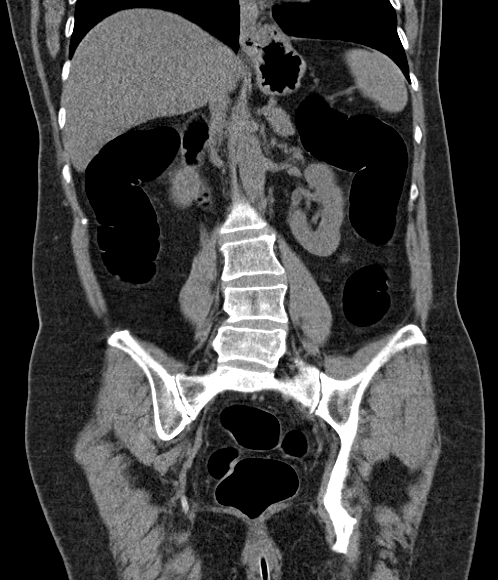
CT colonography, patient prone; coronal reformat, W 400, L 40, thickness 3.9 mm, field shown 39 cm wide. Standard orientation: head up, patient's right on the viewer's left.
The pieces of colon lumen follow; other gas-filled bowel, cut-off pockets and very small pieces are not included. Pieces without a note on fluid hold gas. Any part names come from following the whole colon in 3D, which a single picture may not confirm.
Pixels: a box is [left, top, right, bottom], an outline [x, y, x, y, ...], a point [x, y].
The open lumen of the colon shows in 7 places.
| Part | Side | Place | Width |
| --- | --- | --- | --- |
| right colic (hepatic) flexure running into the ascending colon | on the patient's right | outline [164, 127, 172, 129, 178, 138, 172, 157, 152, 177, 138, 176, 137, 182, 128, 182, 146, 197, 157, 226, 157, 249, 151, 259, 142, 260, 151, 263, 152, 273, 138, 280, 112, 269, 105, 257, 108, 251, 102, 247, 100, 229, 102, 226, 113, 230, 116, 226, 99, 220, 87, 192, 86, 173, 93, 160, 116, 138] | 3.5 cm |
| rectosigmoid region | near the midline | outline [228, 449, 232, 450, 235, 453, 235, 455, 228, 461, 224, 472, 220, 476, 216, 476, 210, 469, 210, 461, 214, 454] | 1.4 cm |
| rectum | near the midline | [217, 459, 297, 516] | 3.7 cm |
| sigmoid colon near the rectum | near the midline | [223, 407, 277, 448] | 2.9 cm |
| sigmoid colon | on the patient's left | [284, 434, 304, 454] | 1.4 cm |
| descending colon | on the patient's left | outline [309, 103, 317, 103, 345, 118, 345, 122, 355, 117, 376, 119, 402, 141, 406, 164, 394, 214, 386, 217, 393, 219, 386, 238, 375, 241, 361, 235, 350, 217, 354, 179, 368, 165, 357, 169, 337, 166, 305, 147, 299, 119] | 3.7 cm |
| descending colon | on the patient's left | [345, 268, 387, 323] | 2.8 cm |